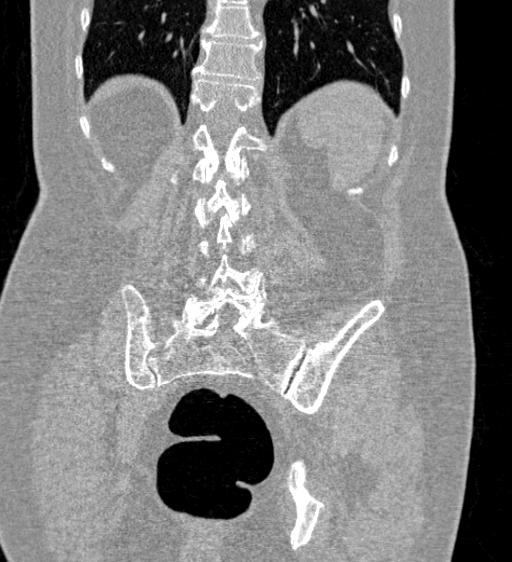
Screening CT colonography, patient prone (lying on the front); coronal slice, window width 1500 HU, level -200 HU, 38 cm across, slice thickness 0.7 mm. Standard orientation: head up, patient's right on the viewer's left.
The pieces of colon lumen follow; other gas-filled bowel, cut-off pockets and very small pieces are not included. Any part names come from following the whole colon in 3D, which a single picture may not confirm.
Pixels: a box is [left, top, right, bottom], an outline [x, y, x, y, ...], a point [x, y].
The open lumen of the colon shows in one place.
| Part | Place | Width | Content |
| --- | --- | --- | --- |
| colonic loop | [157, 388, 273, 518] | 5.4 cm | gas only |